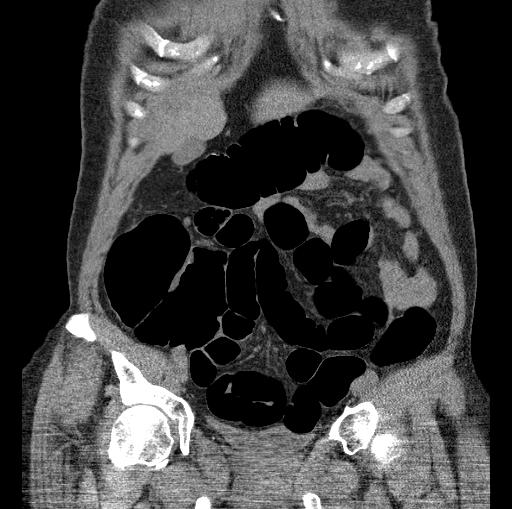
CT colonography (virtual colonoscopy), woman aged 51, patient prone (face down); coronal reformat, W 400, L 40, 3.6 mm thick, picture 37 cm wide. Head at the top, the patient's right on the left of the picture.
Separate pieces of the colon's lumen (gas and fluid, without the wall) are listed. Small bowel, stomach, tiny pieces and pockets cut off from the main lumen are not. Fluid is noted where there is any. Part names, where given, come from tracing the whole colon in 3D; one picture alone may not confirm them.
Boxes give (left top right bottom), outlines (x y x y ...) and points (x y), in pixels.
Colon lumen: 5 pieces.
| Part | Side | Place | Width |
| --- | --- | --- | --- |
| cecum | on the patient's right | outline (163 215 178 223 179 228 172 235 181 245 188 242 188 248 165 291 128 325 113 305 114 295 107 289 106 265 121 252 123 242 116 247 121 237 149 217) | 4.3 cm |
| cecum | on the patient's right | outline (200 252 211 253 222 271 224 309 214 317 217 326 210 337 191 348 185 341 171 343 171 335 165 343 141 340 136 330 180 289 183 274 189 265 196 264 196 255) | 3.9 cm |
| transverse colon | across the midline | outline (310 113 334 120 361 148 350 166 334 166 328 150 323 159 317 154 318 166 309 170 299 153 303 178 281 191 274 183 275 191 266 195 259 189 253 203 230 207 210 202 198 193 198 169 203 162 213 156 229 160 228 150 234 146 242 148 241 141 246 136 275 123 281 129 287 118 294 129 299 129 301 117) | 4.1 cm |
| sigmoid colon | on the patient's left | outline (341 357 356 358 363 363 363 367 350 380 345 393 334 404 327 404 311 390 309 383 325 361) | 2.4 cm |
| sigmoid colon | on the patient's left | outline (413 310 422 311 432 321 433 332 430 340 418 354 412 357 383 362 376 360 375 354 378 346 391 325) | 2.8 cm |